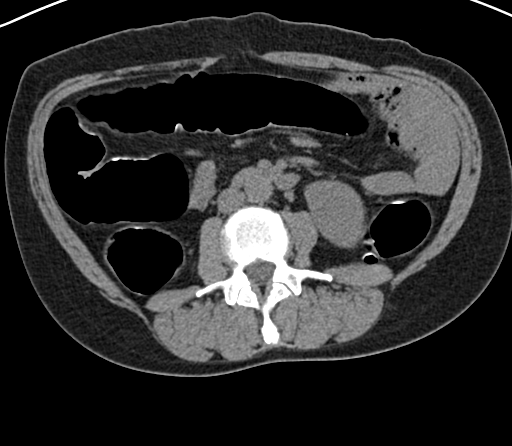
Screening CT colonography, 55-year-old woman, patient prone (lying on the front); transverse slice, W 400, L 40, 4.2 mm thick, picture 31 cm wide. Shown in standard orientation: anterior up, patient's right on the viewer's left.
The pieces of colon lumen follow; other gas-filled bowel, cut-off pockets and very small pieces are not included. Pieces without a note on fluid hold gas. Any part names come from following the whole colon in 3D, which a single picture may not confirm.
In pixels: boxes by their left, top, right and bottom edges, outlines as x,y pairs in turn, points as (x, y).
Level: about 5 cm above the iliac crests. Colon lumen: 4 pieces.
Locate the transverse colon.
On the patient's right, outline (62,111,69,111,80,131,95,137,103,149,91,167,75,171,78,177,86,181,107,165,122,163,122,159,113,159,117,157,139,158,141,162,170,157,180,165,185,177,181,209,159,219,84,222,71,214,53,189,45,153,48,124), 3.6 cm wide, almost all gas; across the midline, (l=83, t=73, r=358, b=132), 3.4 cm wide.
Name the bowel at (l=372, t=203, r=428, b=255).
Descending colon, 2.8 cm wide.
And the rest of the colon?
Ascending colon, on the patient's right, (l=109, t=230, r=180, b=292), 3.5 cm wide.